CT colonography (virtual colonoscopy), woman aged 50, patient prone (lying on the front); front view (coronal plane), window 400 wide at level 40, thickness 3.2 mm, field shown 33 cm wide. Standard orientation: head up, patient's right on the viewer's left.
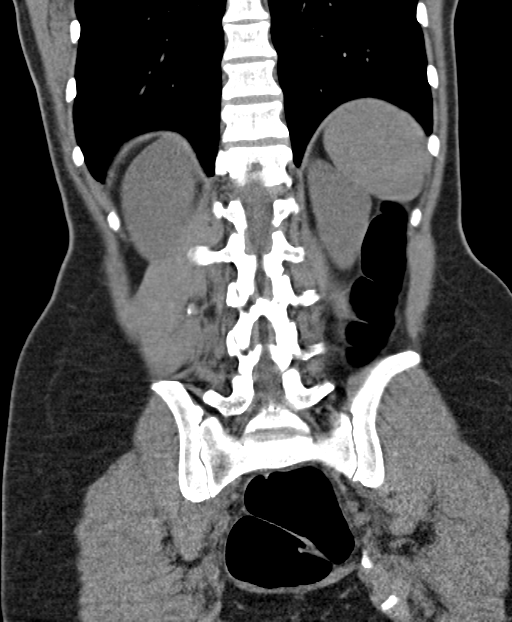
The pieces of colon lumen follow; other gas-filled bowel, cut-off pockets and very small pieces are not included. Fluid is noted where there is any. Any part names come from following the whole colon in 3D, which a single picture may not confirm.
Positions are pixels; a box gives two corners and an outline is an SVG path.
Colon lumen: 3 pieces.
Rectum, near the midline, at x1=227 y1=518 x2=329 y2=585: 3.8 cm wide. Upper rectum or lowest sigmoid colon at outline M299 470L319 473L330 489L352 540L342 559H334L310 537L259 516L247 506L246 493L254 479L266 482L276 473L284 475Z: 3.8 cm wide. Descending colon, on the patient's left, at outline M389 208L397 209L401 214L402 269L388 310L386 328L369 348L354 342L351 334L357 324L374 325L371 320L364 319L354 297L355 287L361 279L372 284L378 281L364 270L363 245L374 220L392 215Z: 2.5 cm wide.